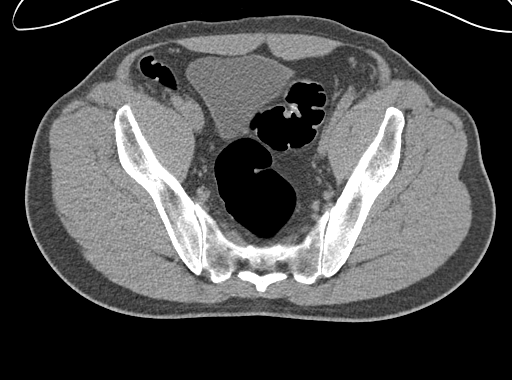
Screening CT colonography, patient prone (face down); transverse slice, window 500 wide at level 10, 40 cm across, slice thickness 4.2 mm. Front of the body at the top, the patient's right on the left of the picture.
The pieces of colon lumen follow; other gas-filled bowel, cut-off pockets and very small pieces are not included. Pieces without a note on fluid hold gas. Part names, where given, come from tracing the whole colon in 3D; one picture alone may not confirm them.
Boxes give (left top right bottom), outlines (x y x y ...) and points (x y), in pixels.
Level: about 8 cm below the iliac crests. Colon lumen: 2 pieces.
Sigmoid colon near the rectum, near the midline, at outline (241 140 253 141 270 157 268 164 254 165 252 173 256 176 272 171 293 192 289 214 270 232 258 232 240 221 228 210 220 193 217 160 225 149): 4.3 cm wide. Sigmoid colon, on the patient's left, at outline (297 84 313 84 320 87 321 89 315 92 323 95 323 103 319 105 312 103 309 109 321 111 323 114 317 123 310 124 309 127 314 133 308 141 297 146 292 146 287 141 284 149 275 148 259 136 259 127 256 123 253 126 253 123 257 117 277 107 283 108 280 113 285 120 291 119 293 115 301 119 303 114 299 103 287 99): 2.3 cm wide.